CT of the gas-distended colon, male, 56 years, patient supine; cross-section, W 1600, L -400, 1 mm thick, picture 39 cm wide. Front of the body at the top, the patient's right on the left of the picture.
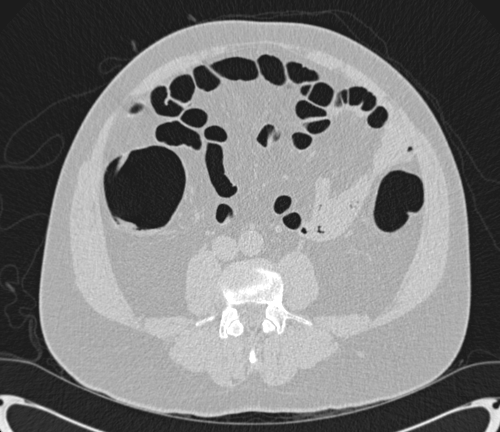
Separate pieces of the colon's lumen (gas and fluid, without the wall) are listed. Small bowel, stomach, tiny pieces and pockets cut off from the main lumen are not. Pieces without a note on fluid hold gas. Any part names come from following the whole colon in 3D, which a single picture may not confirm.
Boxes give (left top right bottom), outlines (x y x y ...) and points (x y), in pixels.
Height: about 1 cm above the top of the iliac crests. The open lumen of the colon shows in 2 places.
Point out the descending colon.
On the patient's left, (374 171 422 231), 3.2 cm wide.
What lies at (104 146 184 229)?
Cecum-ascending junction, 5.3 cm wide.